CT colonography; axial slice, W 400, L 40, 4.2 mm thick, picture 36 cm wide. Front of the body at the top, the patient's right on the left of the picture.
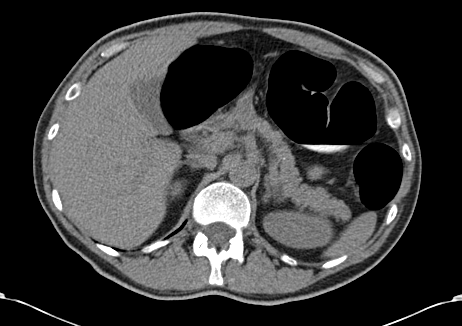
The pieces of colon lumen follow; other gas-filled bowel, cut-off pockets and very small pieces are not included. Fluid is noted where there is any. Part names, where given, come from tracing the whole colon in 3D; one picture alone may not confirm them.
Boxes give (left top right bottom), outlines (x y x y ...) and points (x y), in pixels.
Patient supine: fluid settles along the posterior wall.
Height: about 13 cm above the iliac crests. Colon lumen: 3 pieces.
| Part | Side | Place | Width | Content |
| --- | --- | --- | --- | --- |
| right colic (hepatic) flexure | near the midline | (162 47 250 127) | 4.8 cm | gas |
| transverse colon | on the patient's left | (268 52 375 151) | 3.5 cm | fluid fills about 5%, tagged (210 HU), up to 7 mm deep, fluid at (303 143 350 151) |
| descending colon | on the patient's left | (355 144 400 207) | 3.0 cm | gas |
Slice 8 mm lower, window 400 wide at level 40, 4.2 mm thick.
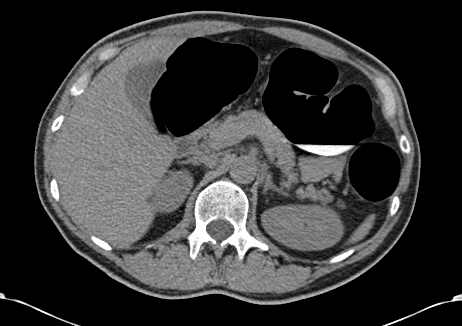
The open lumen of the colon shows in 3 places.
| Part | Side | Place | Width | Content |
| --- | --- | --- | --- | --- |
| right colic (hepatic) flexure | near the midline | outline (194 39 244 47 254 56 256 67 246 89 194 128 175 134 158 112 153 95 168 72 169 59) | 5.5 cm | gas |
| transverse colon | on the patient's left | outline (291 49 311 53 335 68 336 78 325 92 297 88 289 92 304 101 325 97 322 115 329 112 332 100 346 89 358 87 365 93 371 127 346 151 321 155 302 149 267 113 263 97 272 66) | 3.3 cm | fluid fills about 5%, tagged bright, near 240 HU, up to 10 mm deep, fluid at (295 143 352 155) |
| descending colon | on the patient's left | (350 144 398 199) | 3.7 cm | gas |
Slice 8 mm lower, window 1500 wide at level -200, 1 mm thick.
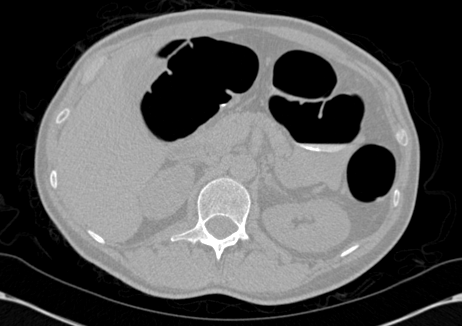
4 separate pieces of colon lumen.
| Part | Side | Place | Width | Content |
| --- | --- | --- | --- | --- |
| transverse colon running into the right colic (hepatic) flexure | near the midline | outline (200 37 250 49 257 58 256 75 242 92 225 88 230 98 219 103 217 111 192 132 165 140 146 123 141 109 143 98 152 92 153 83 164 72 173 74 168 67 170 58 187 45 192 49 191 39) | 4.6 cm | gas |
| transverse colon | on the patient's left | (269 95 363 151) | 3.0 cm | fluid fills about 10%, tagged (230 HU), up to 8 mm deep, fluid at (296 142 350 151) |
| transverse colon | on the patient's left | (273 51 335 97) | 3.5 cm | gas |
| descending colon | on the patient's left | (347 145 394 201) | 3.6 cm | gas |